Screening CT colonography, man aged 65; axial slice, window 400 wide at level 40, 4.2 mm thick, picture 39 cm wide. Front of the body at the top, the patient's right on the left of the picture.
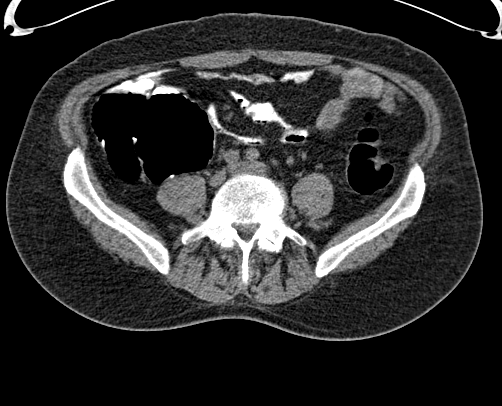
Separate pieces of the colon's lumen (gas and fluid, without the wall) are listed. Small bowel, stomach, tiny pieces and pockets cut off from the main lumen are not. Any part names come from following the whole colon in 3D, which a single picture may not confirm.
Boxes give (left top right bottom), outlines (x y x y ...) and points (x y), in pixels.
The fluid lies against the anterior wall of the bowel, so the patient is prone (lying on the front).
Height: about 2 cm below the top of the iliac crests. The open lumen of the colon shows in 4 places.
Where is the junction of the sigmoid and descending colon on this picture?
On the patient's left, (349 162 390 192), 2.0 cm wide, filled with gas; on the patient's left, (351 145 373 157), 0.8 cm wide, filled with gas; on the patient's left, (362 131 374 140), 0.7 cm wide, gas only.
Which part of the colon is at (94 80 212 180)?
Cecum near the ascending colon, 5.6 cm wide, about 10% fluid, contrast-tagged, about 530 HU, up to 14 mm deep, fluid at (106 80 179 97).